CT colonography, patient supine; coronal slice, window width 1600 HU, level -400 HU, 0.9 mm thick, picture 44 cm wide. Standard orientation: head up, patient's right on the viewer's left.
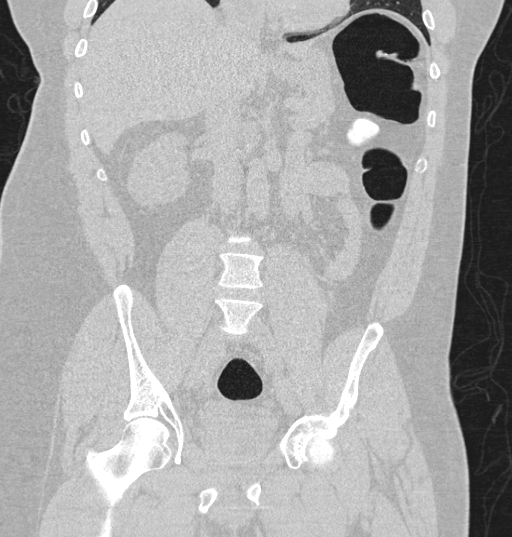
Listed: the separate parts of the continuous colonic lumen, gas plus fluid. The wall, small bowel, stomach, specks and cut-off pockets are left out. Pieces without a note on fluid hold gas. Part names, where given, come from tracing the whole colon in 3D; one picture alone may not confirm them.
Positions are pixels; a box gives two corners and an outline is an SVG path.
Colon lumen: 5 pieces.
1. Rectum, near the midline: x1=218 y1=359 x2=261 y2=399; 3.0 cm wide.
2. Descending colon running into the left colic (splenic) flexure, on the patient's left: x1=333 y1=14 x2=420 y2=123; 4.7 cm wide.
3. Transverse colon, on the patient's left: x1=348 y1=119 x2=378 y2=144; 1.8 cm wide; filled with fluid, tagged bright, near 500 HU.
4. Descending colon, on the patient's left: x1=363 y1=149 x2=406 y2=199; 3.2 cm wide.
5. Descending colon, on the patient's left: x1=371 y1=204 x2=392 y2=226; 1.5 cm wide.